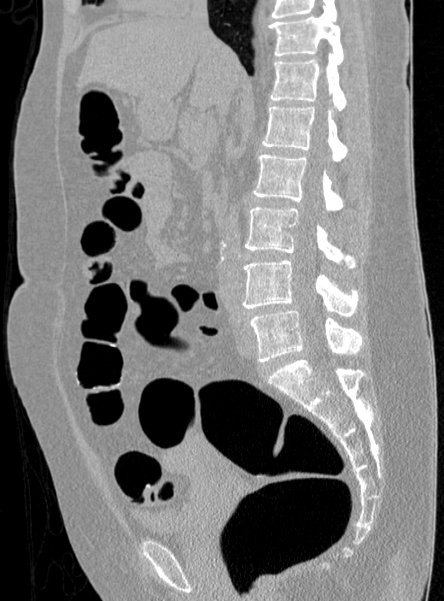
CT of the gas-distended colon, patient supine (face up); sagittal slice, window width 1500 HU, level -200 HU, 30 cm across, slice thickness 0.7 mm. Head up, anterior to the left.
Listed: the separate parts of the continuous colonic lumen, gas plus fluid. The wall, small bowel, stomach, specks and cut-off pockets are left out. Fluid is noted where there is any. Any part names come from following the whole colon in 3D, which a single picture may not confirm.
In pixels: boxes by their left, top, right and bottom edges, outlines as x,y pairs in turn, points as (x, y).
The plane lies in the midline. Colon lumen: 10 pieces.
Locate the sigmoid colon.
(l=78, t=342, r=122, b=387), 2.6 cm wide; (l=82, t=284, r=126, b=341), 2.6 cm wide; (l=87, t=390, r=122, b=424), 2.0 cm wide; (l=115, t=452, r=160, b=501), 2.4 cm wide; outline (133,281,144,283,147,295,159,299,161,297,174,308,177,314,176,323,168,335,177,345,169,343,168,345,157,345,147,340,137,329,136,322,142,313,142,308,139,302,131,296,130,285), 2.3 cm wide; (l=139, t=378, r=194, b=447), 3.5 cm wide; (l=159, t=483, r=172, b=499), 0.7 cm wide; sigmoid colon near the rectum, outline (223,381,245,382,281,408,282,417,271,450,274,458,284,446,288,419,299,416,331,443,342,462,341,470,337,474,290,469,274,475,252,474,227,457,204,433,199,396,206,385), 4.7 cm wide.
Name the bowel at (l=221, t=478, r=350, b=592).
Rectum, 5.5 cm wide.
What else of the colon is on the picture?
Transverse colon, (l=79, t=92, r=121, b=165), 2.5 cm wide.